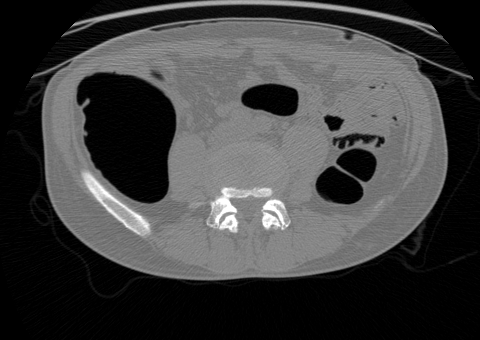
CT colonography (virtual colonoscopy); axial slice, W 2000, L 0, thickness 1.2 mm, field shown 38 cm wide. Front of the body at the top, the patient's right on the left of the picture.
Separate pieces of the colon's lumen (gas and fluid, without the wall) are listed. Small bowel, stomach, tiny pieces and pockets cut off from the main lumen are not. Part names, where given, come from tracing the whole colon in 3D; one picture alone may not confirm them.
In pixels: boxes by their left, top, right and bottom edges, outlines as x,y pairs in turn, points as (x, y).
Position: prone (lying on the front), as the fluid layers on the front side.
Level: at the top of the iliac crests. The open lumen of the colon shows in 4 places.
1. Cecum near the ascending colon, on the patient's right: (l=77, t=59, r=175, b=202); 6.8 cm wide; about 5% fluid, not tagged, about 50 HU, fluid at outline (116,59,126,61,135,70,143,74,150,81,146,81,132,75,108,72,99,72,92,74,93,70,103,62).
2. Sigmoid colon, near the midline: (l=242, t=84, r=297, b=115); 2.2 cm wide; filled with gas.
3. Junction of the sigmoid and descending colon, on the patient's left: (l=316, t=167, r=362, b=203); 2.3 cm wide; no fluid.
4. Junction of the sigmoid and descending colon, on the patient's left: (l=337, t=149, r=375, b=180); 2.1 cm wide; gas only.